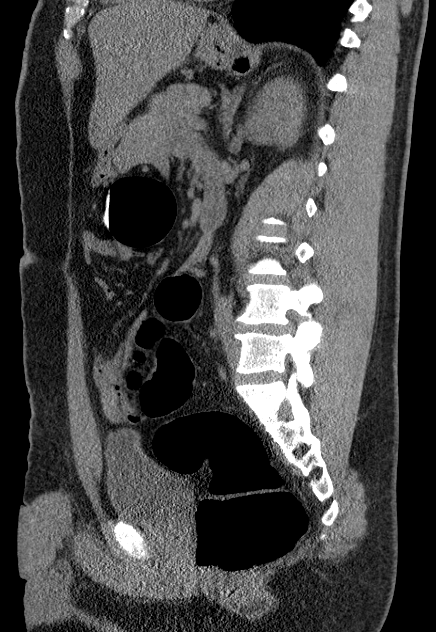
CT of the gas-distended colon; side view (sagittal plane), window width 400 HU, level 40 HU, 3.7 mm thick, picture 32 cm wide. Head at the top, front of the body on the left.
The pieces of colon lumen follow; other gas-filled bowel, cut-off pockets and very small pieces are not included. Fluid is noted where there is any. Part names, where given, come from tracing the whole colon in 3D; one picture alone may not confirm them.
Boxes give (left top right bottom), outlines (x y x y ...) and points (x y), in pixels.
Position: prone (face down), as the fluid layers on the anterior side.
The plane lies 2 cm left of the midline. Colon lumen: 6 pieces.
1. Transverse colon: (104 178 175 245); 4.9 cm wide; about 5% fluid, tagged (300 HU), up to 6 mm deep, fluid at (104 194 111 227).
2. Sigmoid colon: (139 323 159 344); 1.1 cm wide.
3. Sigmoid colon: outline (167 342 174 342 192 366 189 393 181 403 166 413 152 416 144 409 142 392 148 382 154 379 159 368 159 352); 2.8 cm wide.
4. Rectosigmoid region: outline (213 412 237 419 255 435 268 468 279 480 277 486 217 493 212 489 216 473 208 454 188 472 181 472 159 458 154 445 160 430 177 419); 3.9 cm wide.
5. Sigmoid colon: (156 277 199 319); 2.8 cm wide.
6. Rectum: (196 493 305 569); 4.8 cm wide.